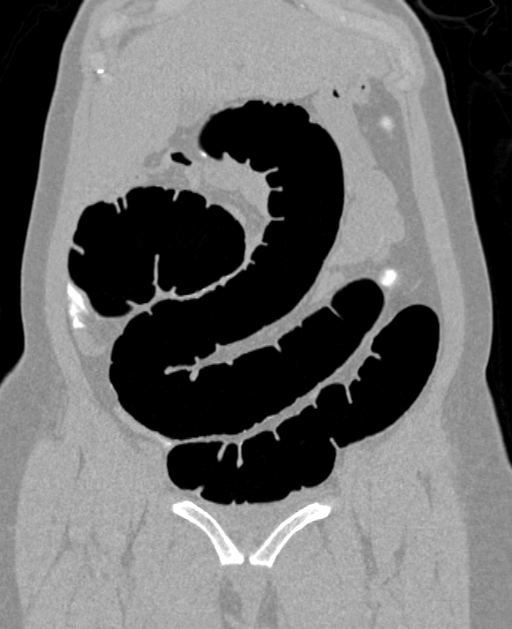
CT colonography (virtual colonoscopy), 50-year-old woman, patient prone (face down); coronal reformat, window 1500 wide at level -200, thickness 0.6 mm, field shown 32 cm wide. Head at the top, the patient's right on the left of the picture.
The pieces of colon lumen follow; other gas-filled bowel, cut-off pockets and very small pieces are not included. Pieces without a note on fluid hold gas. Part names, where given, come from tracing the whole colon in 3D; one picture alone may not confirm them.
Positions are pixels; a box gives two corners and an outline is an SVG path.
Colon lumen: 3 pieces.
| Part | Side | Place | Width |
| --- | --- | --- | --- |
| stretch from the ascending colon to the cecum | on the patient's right | x1=69 y1=186 x2=244 y2=315 | 4.7 cm |
| transverse colon | across the midline | outline M249 101L298 105L309 123L330 136L343 191L334 239L309 288L288 312L244 338L216 341L214 351L196 354L193 364L166 365L163 373L190 371L192 383L205 366H231L264 347L281 352L279 340L322 308L340 318L334 295L356 280H372L382 305L349 356L292 403L240 432L172 438L142 424L120 403L110 378L113 347L131 319L145 311L151 316L157 303L197 300L246 271L256 263L257 246L268 245L263 238L270 222L285 219L272 216L268 207L271 191L283 190L266 179L278 166L258 171L250 158L238 161L225 150L216 158L200 142L214 115Z | 4.2 cm |
| sigmoid colon | across the midline | outline M413 305L429 308L438 323L435 359L424 385L383 429L343 446L329 437L335 453L325 479L302 484L278 500L240 503L208 500L201 495L203 484L186 489L171 479L168 456L180 444L221 443L218 462L235 444L239 469L246 439L271 431L279 441L278 426L309 405L317 409L324 387L342 384L352 404L349 387L361 380V366L368 357H382L372 351L375 337Z | 3.6 cm |